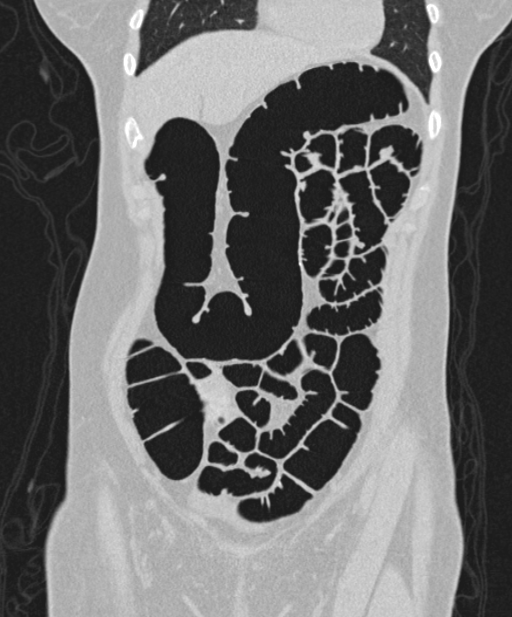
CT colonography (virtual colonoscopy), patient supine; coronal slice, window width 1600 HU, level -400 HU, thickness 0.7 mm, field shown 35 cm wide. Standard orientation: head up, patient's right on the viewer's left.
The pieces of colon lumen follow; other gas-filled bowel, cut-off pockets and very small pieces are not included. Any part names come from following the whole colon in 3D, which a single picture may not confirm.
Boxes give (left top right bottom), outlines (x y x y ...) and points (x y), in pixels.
Colon lumen: 7 pieces.
| Part | Side | Place | Width | Content |
| --- | --- | --- | --- | --- |
| cecum near the ascending colon | on the patient's right | outline (156 347 169 352 180 365 180 368 175 371 166 372 165 374 129 383 126 369 129 359) | 1.9 cm | gas only |
| cecum | on the patient's right | (128 373 203 479) | 3.2 cm | gas-filled, no fluid |
| upper cecum or lowest ascending colon | on the patient's right | (130 341 150 353) | 0.6 cm | gas only |
| transverse colon near the left colic (splenic) flexure and right colic (hepatic) flexure | across the midline | outline (348 62 361 73 367 66 393 75 407 107 399 101 394 115 371 113 367 121 313 134 304 130 300 148 279 151 289 158 283 165 295 178 298 219 301 306 292 332 261 358 184 357 161 332 155 314 166 267 166 208 156 183 167 176 151 178 145 163 157 133 171 119 188 119 205 130 218 156 214 218 207 233 209 271 201 281 182 283 204 290 191 322 198 323 213 297 225 292 236 295 250 316 249 294 239 283 244 276 235 275 226 254 229 222 250 213 231 205 226 164 238 158 230 149 252 112 268 108 265 97 279 85 293 81 298 90 305 71) | 4.6 cm | filled with gas |
| sigmoid colon | near the midline | outline (283 475 309 493 311 497 306 499 297 511 292 513 260 521 245 518 239 511 240 502 248 499 259 499 262 506 265 500 265 504 269 509 271 506 269 494 274 494 277 487 283 488 281 480) | 1.8 cm | no fluid |
| sigmoid colon | on the patient's left | outline (339 403 357 414 359 428 336 471 316 490 286 470 284 464 300 448 310 450 305 440 323 421 331 420 341 429 349 429 348 425 333 416) | 2.7 cm | no fluid |
| sigmoid colon near the descending colon | on the patient's left | (333 334 379 409) | 2.7 cm | filled with gas |